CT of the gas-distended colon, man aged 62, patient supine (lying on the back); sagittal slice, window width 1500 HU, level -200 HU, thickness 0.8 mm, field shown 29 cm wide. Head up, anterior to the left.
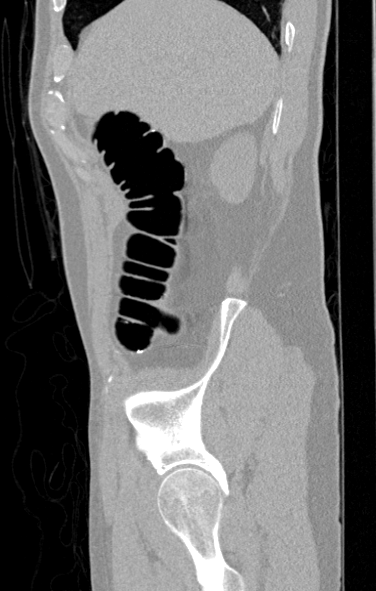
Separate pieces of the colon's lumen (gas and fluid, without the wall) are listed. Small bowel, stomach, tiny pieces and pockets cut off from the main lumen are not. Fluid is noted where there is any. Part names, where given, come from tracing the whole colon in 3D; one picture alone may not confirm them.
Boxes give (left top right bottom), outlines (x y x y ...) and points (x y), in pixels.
The plane lies 9 cm right of the midline. The open lumen of the colon shows in 5 places.
Right colic (hepatic) flexure running into the ascending colon at outline (111 112 115 116 128 112 146 123 149 128 142 136 159 133 164 144 155 152 170 150 183 168 182 186 171 193 180 205 175 235 149 233 128 219 131 211 154 209 130 207 131 202 154 196 127 198 130 188 121 188 126 180 114 181 111 170 115 162 106 164 106 151 99 151 98 139 93 138 100 120): 3.5 cm wide. Cecum at outline (123 298 148 304 163 315 174 319 177 321 176 330 170 332 159 322 150 328 152 332 145 347 135 350 128 348 118 338 116 329 118 318 124 324 148 325 144 321 120 313): 2.0 cm wide. Cecum near the ascending colon at (120 276 164 299): 1.4 cm wide. Upper cecum or lowest ascending colon at outline (125 262 133 262 147 267 165 271 167 273 167 277 163 281 142 275 133 274 132 272 126 271 124 269): 0.9 cm wide. Ascending colon near the cecum at (127 234 174 266): 1.9 cm wide.